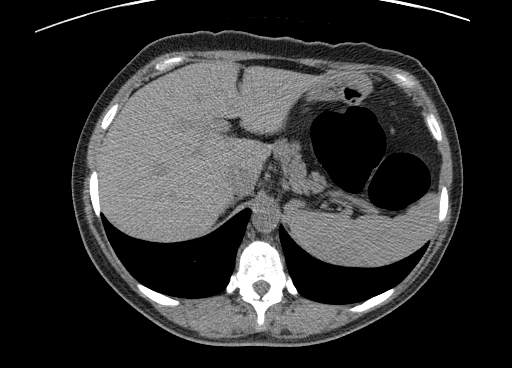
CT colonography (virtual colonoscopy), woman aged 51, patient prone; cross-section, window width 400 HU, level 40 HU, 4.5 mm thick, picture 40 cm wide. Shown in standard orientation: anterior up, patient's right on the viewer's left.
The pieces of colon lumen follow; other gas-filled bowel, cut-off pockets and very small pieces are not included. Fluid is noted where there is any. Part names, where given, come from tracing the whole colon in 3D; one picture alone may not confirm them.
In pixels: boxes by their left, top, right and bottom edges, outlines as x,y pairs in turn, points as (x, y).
The slice lies about 17 cm above the top of the iliac crests. Colon lumen: 2 pieces.
1. Left colic (splenic) flexure running into the transverse colon, on the patient's left: (l=311, t=109, r=384, b=191); 4.9 cm wide.
2. Descending colon near the left colic (splenic) flexure, on the patient's left: (l=369, t=155, r=428, b=208); 3.8 cm wide.